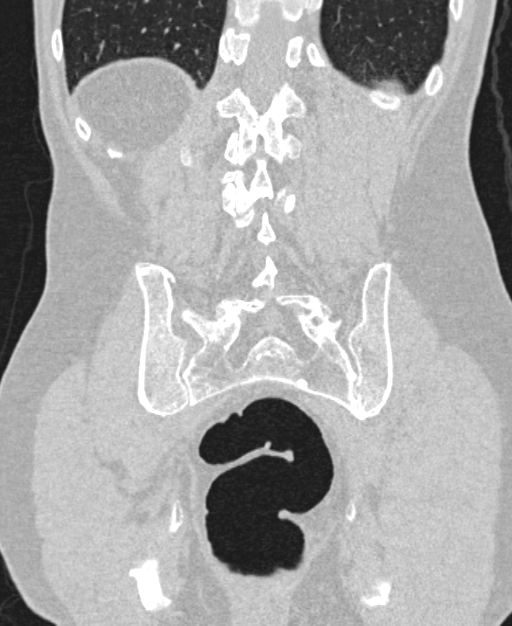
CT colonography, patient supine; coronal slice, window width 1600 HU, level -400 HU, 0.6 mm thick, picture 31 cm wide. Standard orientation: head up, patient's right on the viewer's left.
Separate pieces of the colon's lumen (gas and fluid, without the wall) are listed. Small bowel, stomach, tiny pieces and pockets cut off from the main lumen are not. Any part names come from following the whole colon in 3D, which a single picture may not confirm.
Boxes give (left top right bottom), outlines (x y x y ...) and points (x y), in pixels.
The open lumen of the colon shows in one place.
1. Rectum near the sigmoid colon, across the midline: (199 398 332 574); 4.3 cm wide; gas-filled, no fluid.